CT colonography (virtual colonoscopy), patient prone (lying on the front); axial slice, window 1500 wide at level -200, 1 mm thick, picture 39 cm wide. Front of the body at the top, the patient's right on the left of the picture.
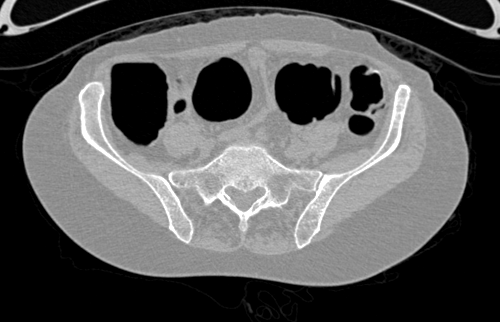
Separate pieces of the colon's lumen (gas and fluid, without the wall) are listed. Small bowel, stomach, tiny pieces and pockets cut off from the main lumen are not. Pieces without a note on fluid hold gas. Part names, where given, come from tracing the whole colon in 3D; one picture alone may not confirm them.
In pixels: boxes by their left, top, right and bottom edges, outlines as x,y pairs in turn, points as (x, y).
Level: about 4 cm below the iliac crests. 6 separate pieces of colon lumen.
Cecum, on the patient's right, at (l=111, t=63, r=167, b=144): 4.3 cm wide. Cecum, on the patient's right, at (l=174, t=100, r=184, b=112): 0.7 cm wide. Transverse colon, near the midline, at (l=192, t=58, r=250, b=120): 4.3 cm wide. Transverse colon, on the patient's left, at (l=275, t=63, r=340, b=124): 4.2 cm wide. Junction of the sigmoid and descending colon, on the patient's left, at (l=349, t=115, r=373, b=134): 1.4 cm wide. Junction of the sigmoid and descending colon, on the patient's left, at (l=350, t=66, r=381, b=110): 2.1 cm wide.